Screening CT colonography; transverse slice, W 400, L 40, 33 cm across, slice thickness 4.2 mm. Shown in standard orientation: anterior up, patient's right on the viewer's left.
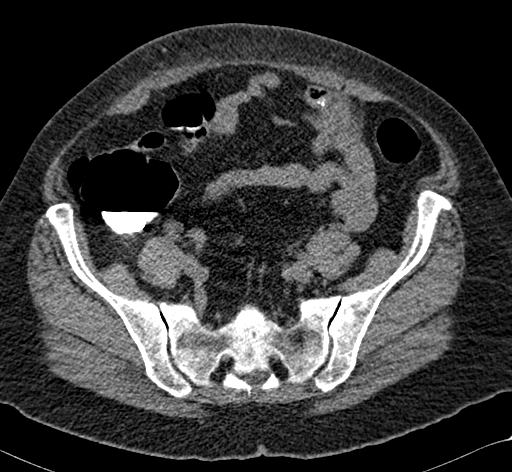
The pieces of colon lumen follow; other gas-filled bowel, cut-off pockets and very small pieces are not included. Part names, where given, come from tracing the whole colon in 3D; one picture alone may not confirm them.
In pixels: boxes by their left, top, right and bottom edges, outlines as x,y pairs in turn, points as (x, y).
Patient supine (face up): fluid settles along the back wall.
The slice lies about 6 cm below the top of the iliac crests. 4 separate pieces of colon lumen.
1. Cecum-ascending junction, on the patient's right: (l=71, t=161, r=84, b=183); 0.7 cm wide; gas-filled, no fluid.
2. Cecum, on the patient's right: (l=83, t=152, r=176, b=231); 4.1 cm wide; 15% of it is fluid, contrast-tagged, about 2200 HU, up to 16 mm deep, fluid at (l=103, t=208, r=156, b=231).
3. Transverse colon, on the patient's right: (l=166, t=98, r=200, b=124); 1.4 cm wide; gas-filled, no fluid.
4. Sigmoid-descending junction, on the patient's left: (l=379, t=120, r=417, b=160); 2.2 cm wide; no fluid.